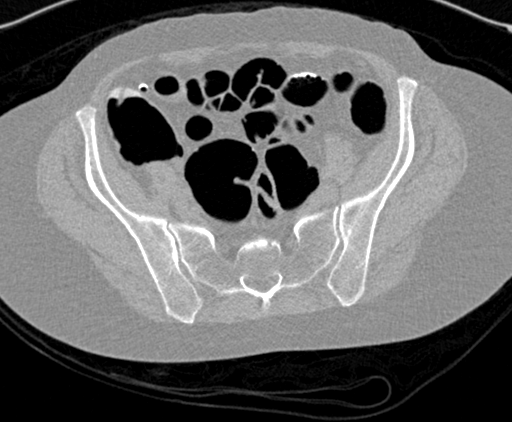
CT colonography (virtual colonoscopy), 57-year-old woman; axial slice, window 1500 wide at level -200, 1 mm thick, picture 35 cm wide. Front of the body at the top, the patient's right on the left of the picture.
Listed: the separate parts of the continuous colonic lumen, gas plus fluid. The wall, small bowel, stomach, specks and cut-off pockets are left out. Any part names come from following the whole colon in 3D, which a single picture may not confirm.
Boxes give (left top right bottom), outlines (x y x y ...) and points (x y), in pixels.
Position: prone, as the fluid layers on the front side.
The slice lies about 5 cm below the iliac crests. The open lumen of the colon shows in 5 places.
1. Cecum, on the patient's right: outline (115 89 139 92 140 98 153 107 170 127 181 148 181 155 151 159 140 164 126 159 108 117 108 103); 3.4 cm wide; about 5% fluid, tagged bright, near 280 HU, up to 7 mm deep, fluid at (110 89 140 99).
2. Sigmoid colon near the rectum, near the midline: (185 139 256 220); 3.2 cm wide; gas-filled, no fluid.
3. Sigmoid colon, near the midline: outline (286 145 297 150 308 169 316 170 318 180 315 188 300 203 290 208 284 208 281 205 275 179 265 157 268 150); 2.5 cm wide; no fluid.
4. Sigmoid colon, on the patient's left: (283 72 326 105); 2.1 cm wide; 10% of it is fluid, tagged bright, near 620 HU, up to 5 mm deep, fluid at (294 72 316 79).
5. Sigmoid colon near the descending colon, on the patient's left: (351 82 385 133); 2.3 cm wide; gas-filled, no fluid.